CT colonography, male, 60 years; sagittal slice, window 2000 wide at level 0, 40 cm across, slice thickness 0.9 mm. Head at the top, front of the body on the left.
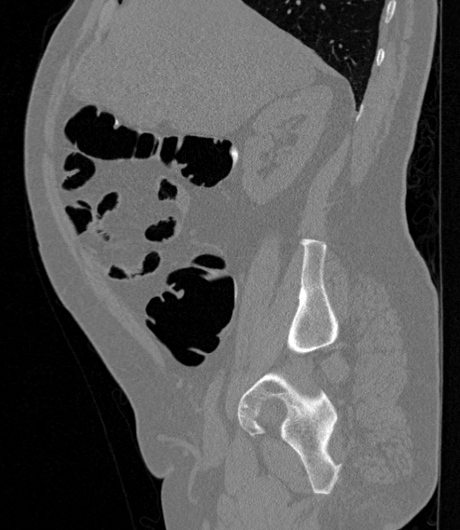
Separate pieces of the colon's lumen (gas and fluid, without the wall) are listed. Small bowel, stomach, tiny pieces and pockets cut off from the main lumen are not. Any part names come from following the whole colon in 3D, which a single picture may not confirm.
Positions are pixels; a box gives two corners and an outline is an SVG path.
Position: supine, as the fluid layers on the back side.
The plane lies 7 cm right of the midline. 4 separate pieces of colon lumen.
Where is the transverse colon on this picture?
Outline M88 106L95 108L97 117L101 113L111 115L114 120L113 129L125 127L135 131L137 138L144 133L151 134L153 145L149 155L136 156L135 146L129 157L102 158L82 151L76 140L72 142L69 139L65 128L71 118Z, 3.3 cm wide, filled with gas; transverse colon running into the hepatic flexure, outline M186 136L209 138L215 144L218 141L234 144L238 153L234 168L210 186H206L204 182L199 185L192 182L193 173L187 176L182 173L188 165L186 162H178L174 157L166 163L160 155L164 138L176 137L175 154L180 150Z, 3.4 cm wide, 5% of it is fluid, contrast-tagged, about 500 HU, up to 9 mm deep, fluid at x1=229 y1=144 x2=238 y2=169.
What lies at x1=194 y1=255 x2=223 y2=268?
Ascending colon, 1.0 cm wide, filled with gas.
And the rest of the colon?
Cecum near the ascending colon, outline M189 267L204 271L199 276L208 281L229 277L233 284L232 322L215 334L218 343L211 351L187 348L203 356L195 365L177 359L149 328L147 320L154 325L156 320L146 310L154 297L163 303L164 292L178 300L182 298L184 289L176 291L173 288L176 282L167 281L173 272Z, 4.4 cm wide, gas, with bright residue at its wall.